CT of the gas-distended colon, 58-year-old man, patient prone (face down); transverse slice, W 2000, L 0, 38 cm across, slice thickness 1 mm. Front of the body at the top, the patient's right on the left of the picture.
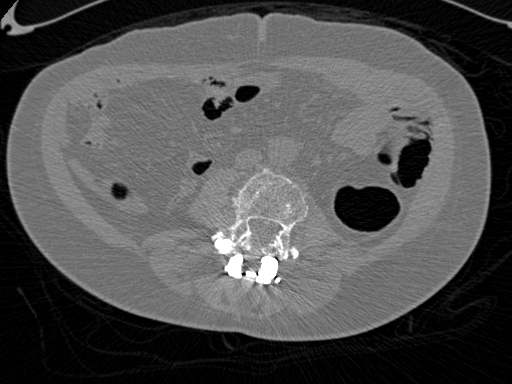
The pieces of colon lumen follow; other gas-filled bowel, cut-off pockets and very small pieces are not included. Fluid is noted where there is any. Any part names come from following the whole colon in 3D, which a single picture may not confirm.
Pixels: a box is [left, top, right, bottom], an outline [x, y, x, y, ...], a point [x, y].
Level: about 3 cm above the iliac crests. 2 separate pieces of colon lumen.
Cecum, on the patient's right, at [113, 184, 125, 196]: 0.7 cm wide. Descending colon, on the patient's left, at [335, 187, 398, 230]: 3.1 cm wide.
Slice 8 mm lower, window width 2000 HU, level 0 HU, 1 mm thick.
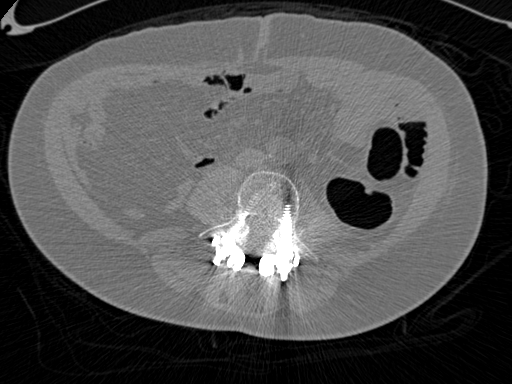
The open lumen of the colon shows in 2 places.
Descending colon, on the patient's left, at [327, 178, 391, 228]: 2.6 cm wide. Descending colon, on the patient's left, at [368, 128, 401, 179]: 2.3 cm wide.
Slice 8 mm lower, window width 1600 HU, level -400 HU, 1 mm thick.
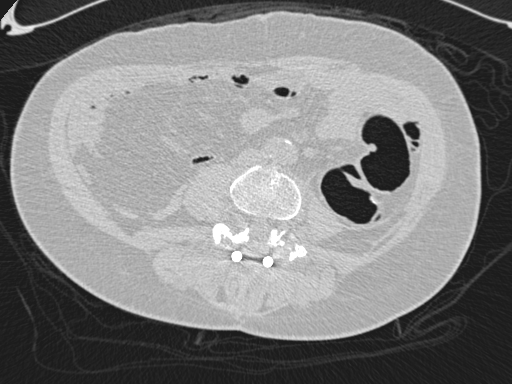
The open lumen of the colon shows in 2 places.
Descending colon, on the patient's left, at outline [347, 165, 351, 165, 359, 177, 341, 169, 345, 179, 352, 187, 368, 193, 369, 201, 376, 208, 366, 222, 355, 222, 335, 211, 322, 191, 321, 186, 325, 175, 334, 169, 340, 170, 341, 167]: 2.2 cm wide. Descending colon, on the patient's left, at [361, 116, 408, 190]: 3.0 cm wide.